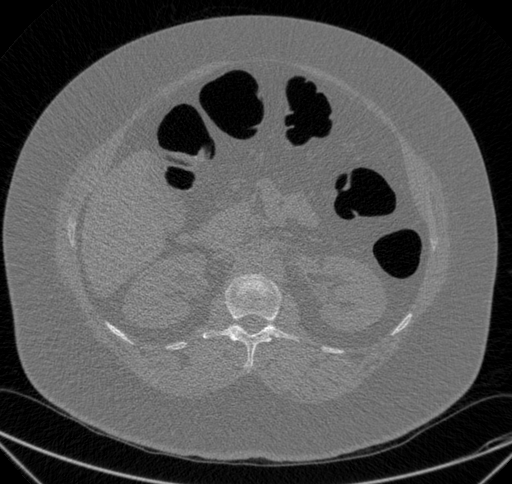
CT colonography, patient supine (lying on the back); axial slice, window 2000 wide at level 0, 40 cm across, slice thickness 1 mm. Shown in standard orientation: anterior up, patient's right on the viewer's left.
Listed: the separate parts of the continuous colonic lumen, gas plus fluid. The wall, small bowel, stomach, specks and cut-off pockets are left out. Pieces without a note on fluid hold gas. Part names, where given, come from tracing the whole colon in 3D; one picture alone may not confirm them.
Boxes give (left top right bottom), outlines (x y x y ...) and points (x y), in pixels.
Height: about 11 cm above the top of the iliac crests. 6 separate pieces of colon lumen.
1. Loop of colon, on the patient's right: (158 104 212 154); 3.2 cm wide.
2. Loop of colon, on the patient's right: (166 167 193 188); 1.4 cm wide.
3. Loop of colon, near the midline: (200 71 262 138); 3.9 cm wide.
4. Loop of colon, on the patient's left: (286 77 330 143); 2.7 cm wide.
5. Loop of colon, on the patient's left: (335 168 394 218); 3.1 cm wide.
6. Loop of colon, on the patient's left: (373 230 420 277); 3.1 cm wide.